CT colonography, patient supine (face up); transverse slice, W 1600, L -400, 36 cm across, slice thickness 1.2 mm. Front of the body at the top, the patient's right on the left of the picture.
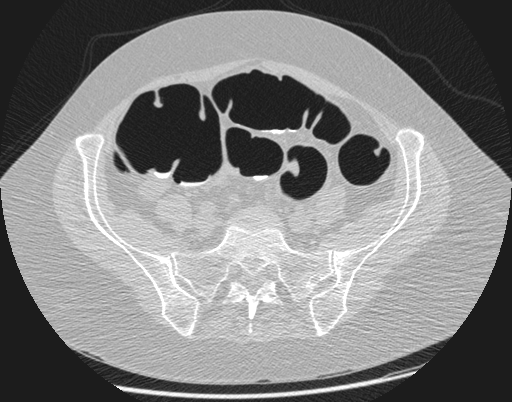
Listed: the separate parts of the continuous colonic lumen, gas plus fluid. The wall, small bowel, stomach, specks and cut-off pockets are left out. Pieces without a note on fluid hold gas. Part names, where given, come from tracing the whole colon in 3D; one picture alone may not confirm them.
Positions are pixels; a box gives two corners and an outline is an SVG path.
Level: about 4 cm below the top of the iliac crests. 6 separate pieces of colon lumen.
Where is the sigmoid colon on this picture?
Near the midline, x1=226 y1=128 x2=282 y2=175, 2.6 cm wide, gas, with bright residue at its wall; on the patient's left, x1=281 y1=146 x2=326 y2=198, 1.8 cm wide.
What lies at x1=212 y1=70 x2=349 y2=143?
Transverse colon, 3.9 cm wide, a little fluid, tagged bright, near 450 HU, up to 5 mm deep, fluid at x1=266 y1=127 x2=295 y2=133.
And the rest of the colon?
Ascending colon, on the patient's right, x1=114 y1=154 x2=126 y2=170, 0.5 cm wide.
Cecum near the ascending colon, on the patient's right, x1=116 y1=84 x2=221 y2=186, 4.2 cm wide, under 5% fluid, tagged bright, near 340 HU, up to 5 mm deep, fluid at x1=179 y1=180 x2=204 y2=186.
Junction of the sigmoid and descending colon, on the patient's left, x1=339 y1=135 x2=389 y2=184, 2.6 cm wide.
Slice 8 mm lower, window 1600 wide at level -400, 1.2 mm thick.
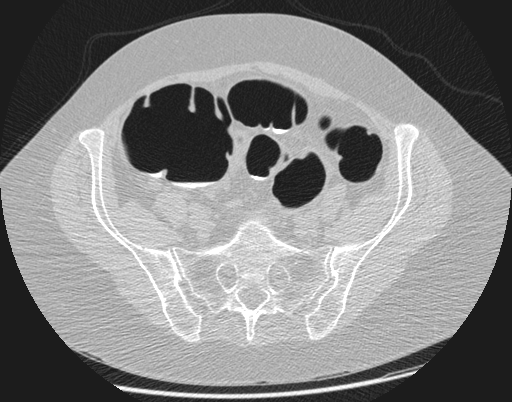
The open lumen of the colon shows in 5 places.
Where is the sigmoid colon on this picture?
Near the midline, x1=247 y1=135 x2=279 y2=176, 2.0 cm wide, gas, with bright residue at its wall; on the patient's left, x1=273 y1=154 x2=324 y2=206, 2.9 cm wide.
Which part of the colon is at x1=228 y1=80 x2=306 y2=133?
Transverse colon, 3.1 cm wide, under 5% fluid, tagged bright, near 830 HU, up to 6 mm deep, fluid at x1=267 y1=126 x2=287 y2=133.
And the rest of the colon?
Cecum near the ascending colon, on the patient's right, x1=123 y1=84 x2=231 y2=187, 4.7 cm wide, under 5% fluid, tagged bright, near 390 HU, up to 5 mm deep, fluid at x1=172 y1=181 x2=215 y2=187.
Junction of the sigmoid and descending colon, on the patient's left, x1=326 y1=126 x2=381 y2=181, 2.7 cm wide.
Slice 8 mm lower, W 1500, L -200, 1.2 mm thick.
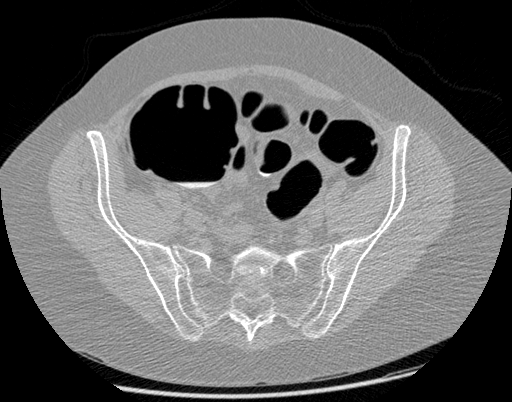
The open lumen of the colon shows in 8 places.
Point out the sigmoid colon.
Near the midline, x1=253 y1=106 x2=286 y2=131, 1.6 cm wide; near the midline, x1=261 y1=140 x2=290 y2=172, 1.7 cm wide, gas-filled; some tagged residue lies along the wall; on the patient's left, outline M303 161H308L316 168L321 179L320 186L297 213L281 218L268 207V194L277 191L286 174Z, 2.5 cm wide; on the patient's left, x1=310 y1=110 x2=325 y2=132, 1.0 cm wide.
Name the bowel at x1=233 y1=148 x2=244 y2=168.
Cecum, 0.7 cm wide.
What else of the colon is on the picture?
Cecum near the ascending colon, on the patient's right, x1=130 y1=85 x2=237 y2=187, 5.4 cm wide, a little fluid, tagged (400 HU), up to 5 mm deep, fluid at x1=175 y1=181 x2=216 y2=187.
Transverse colon, near the midline, x1=242 y1=93 x2=260 y2=116, 1.1 cm wide.
Junction of the sigmoid and descending colon, on the patient's left, x1=319 y1=120 x2=376 y2=175, 2.6 cm wide.